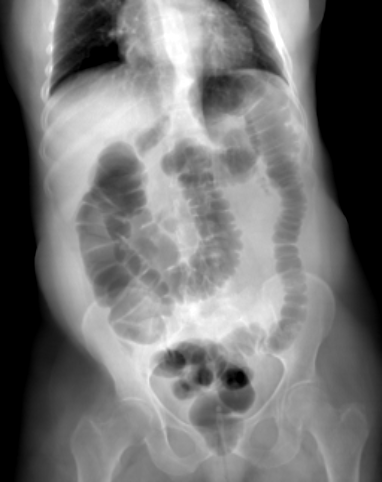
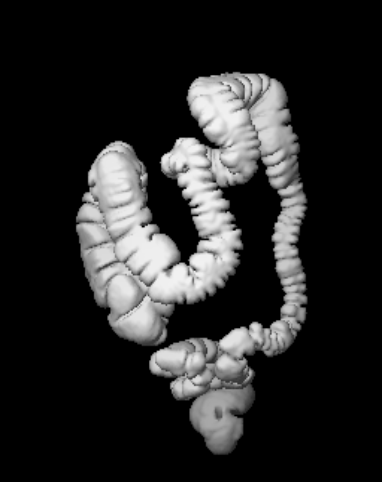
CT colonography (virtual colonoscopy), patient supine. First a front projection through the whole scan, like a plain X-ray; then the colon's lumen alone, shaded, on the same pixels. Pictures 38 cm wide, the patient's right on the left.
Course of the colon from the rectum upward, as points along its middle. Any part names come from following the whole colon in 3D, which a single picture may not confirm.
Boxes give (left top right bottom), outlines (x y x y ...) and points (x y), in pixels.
Rectum: (213 444), (216 406), (238 391), (230 376).
Rectosigmoid region: (230 376), (205 374), (212 354).
Sigmoid colon: (212 354), (188 351), (175 361), (166 361), (195 364), (193 387), (178 388), (186 380), (217 383), (239 381), (235 379), (234 371), (236 346), (268 341), (274 342).
Junction of the sigmoid and descending colon: (274 342), (291 324), (295 286), (289 268).
Descending colon: (289 268), (286 233), (293 199), (282 167), (269 132), (266 105).
Splenic flexure: (266 105), (237 92), (224 92).
Transverse colon: (224 92), (212 105), (235 135), (245 161), (213 166), (177 163), (193 158), (203 194), (220 228), (218 266), (187 289), (155 270), (133 239), (120 201), (116 193).
Hepatic flexure: (116 193), (119 163), (121 177).
Ascending colon: (121 177), (108 209), (99 246), (105 263).
Cecum-ascending junction: (105 263), (123 283).
Cecum: (123 283), (140 316).
The colon measures 185 cm along its middle. Gas 1,620 mL, fluid 60 mL. Widest in the ascending colon, 3.9 cm. The splenic flexure is 18 cm and the hepatic flexure 11 cm above the top of the iliac crests.